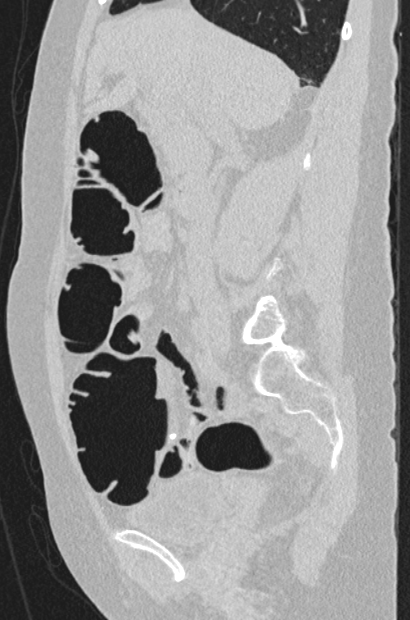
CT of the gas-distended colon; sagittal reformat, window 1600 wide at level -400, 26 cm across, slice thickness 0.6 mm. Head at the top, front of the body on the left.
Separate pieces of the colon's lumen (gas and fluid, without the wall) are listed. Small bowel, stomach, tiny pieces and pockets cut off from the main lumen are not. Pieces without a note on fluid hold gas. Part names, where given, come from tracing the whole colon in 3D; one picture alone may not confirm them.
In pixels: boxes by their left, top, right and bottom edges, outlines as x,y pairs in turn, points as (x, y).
Position: supine, as the fluid layers on the posterior side.
The plane lies 3 cm right of the midline. 5 separate pieces of colon lumen.
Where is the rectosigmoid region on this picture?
(l=196, t=423, r=269, b=470), 2.8 cm wide.
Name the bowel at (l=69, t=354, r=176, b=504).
Cecum, 5.4 cm wide, 5% of it is fluid, untagged (10 HU), up to 14 mm deep, fluid at (l=155, t=377, r=176, b=397) and (l=165, t=421, r=176, b=438).
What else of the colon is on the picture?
Transverse colon, (l=58, t=264, r=120, b=353), 3.4 cm wide.
Transverse colon near the hepatic flexure, (l=71, t=188, r=133, b=254), 3.1 cm wide.
Hepatic flexure running into the ascending colon, outline (106,111,120,111,133,120,152,151,161,185,138,205,130,203,114,183,102,176,99,168,93,167,92,163,100,162,96,151,89,146,81,150,84,128,92,119,97,123,100,114), 3.3 cm wide.